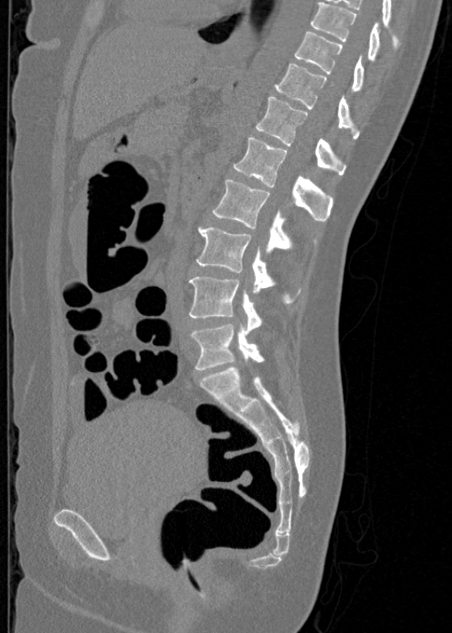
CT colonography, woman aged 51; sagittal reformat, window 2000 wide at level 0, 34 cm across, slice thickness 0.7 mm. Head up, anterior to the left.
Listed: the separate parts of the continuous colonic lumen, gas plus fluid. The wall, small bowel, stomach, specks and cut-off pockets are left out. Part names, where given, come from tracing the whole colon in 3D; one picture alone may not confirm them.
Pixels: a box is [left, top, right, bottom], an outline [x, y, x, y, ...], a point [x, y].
Patient prone: fluid settles along the front wall.
The plane lies in the midline. The open lumen of the colon shows in 5 places.
1. Sigmoid colon: [64, 379, 105, 420]; 2.7 cm wide; fluid fills about 55%, untagged (30 HU), up to 18 mm deep, fluid at [64, 379, 87, 420].
2. Transverse colon: [69, 161, 147, 291]; 3.7 cm wide; 20% of it is fluid, not tagged, about 30 HU, up to 16 mm deep, fluid at [69, 192, 89, 277].
3. Sigmoid colon: [105, 350, 176, 398]; 1.9 cm wide; filled with gas.
4. Rectum: outline [205, 488, 232, 491, 262, 512, 269, 520, 269, 527, 252, 547, 208, 547, 195, 560, 183, 551, 174, 567, 163, 553, 164, 520, 184, 500, 194, 500, 216, 511, 216, 505, 202, 497]; 3.6 cm wide; gas-filled, no fluid.
5. Sigmoid colon near the rectum: outline [201, 404, 213, 405, 255, 438, 255, 442, 248, 447, 226, 450, 222, 456, 231, 459, 251, 452, 261, 454, 275, 485, 273, 511, 239, 489, 238, 485, 246, 487, 251, 484, 253, 476, 249, 469, 244, 469, 238, 477, 228, 481, 210, 479, 209, 440, 228, 439, 231, 432, 213, 431, 210, 424, 199, 420, 197, 409]; 1.9 cm wide; no fluid.